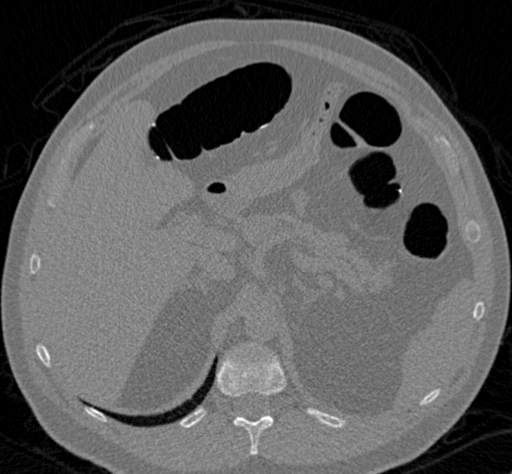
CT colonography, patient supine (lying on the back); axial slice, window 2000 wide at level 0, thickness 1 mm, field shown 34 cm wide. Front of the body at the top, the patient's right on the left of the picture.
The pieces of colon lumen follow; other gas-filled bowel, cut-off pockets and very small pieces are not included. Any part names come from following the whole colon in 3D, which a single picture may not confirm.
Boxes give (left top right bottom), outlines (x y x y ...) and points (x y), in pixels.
Level: about 14 cm above the iliac crests. Colon lumen: 5 pieces.
1. Loop of colon, near the midline: outline (258 63 277 65 290 79 288 97 269 121 252 131 242 129 239 136 215 147 207 149 201 145 199 153 191 158 177 157 166 142 171 158 163 159 157 154 149 135 162 113 217 78); 4.0 cm wide; gas, with bright residue at its wall.
2. Loop of colon, on the patient's left: outline (335 123 339 125 351 137 355 145 340 146 333 141 331 136 331 129); 1.1 cm wide; filled with gas.
3. Loop of colon, on the patient's left: (340 92 400 146); 2.8 cm wide; filled with gas.
4. Loop of colon, on the patient's left: (350 153 399 207); 2.3 cm wide; gas only.
5. Loop of colon, on the patient's left: (404 204 446 257); 2.6 cm wide; no fluid.